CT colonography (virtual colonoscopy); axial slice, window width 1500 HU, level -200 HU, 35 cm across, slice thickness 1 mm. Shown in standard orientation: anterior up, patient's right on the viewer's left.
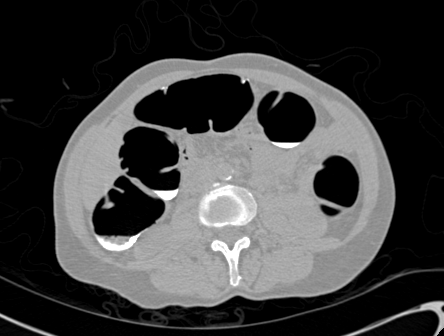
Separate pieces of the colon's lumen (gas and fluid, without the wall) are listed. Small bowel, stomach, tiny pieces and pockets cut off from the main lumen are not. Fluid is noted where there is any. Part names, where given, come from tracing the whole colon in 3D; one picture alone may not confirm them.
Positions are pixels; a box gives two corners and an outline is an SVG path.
Position: supine (lying on the back), as the fluid layers on the posterior side.
Height: about 5 cm above the top of the iliac crests. Colon lumen: 6 pieces.
Hepatic flexure running into the ascending colon, on the patient's right, at outline M121 176L149 197L161 200L163 211L154 222L140 230L130 247L108 250L95 237L93 213L103 198L101 209H110L115 205L108 193L111 189L121 194L125 191L114 184Z: 3.4 cm wide, about 20% fluid, contrast-tagged, about 750 HU, up to 15 mm deep, fluid at x1=95 y1=232 x2=140 y2=250. Transverse colon running into the hepatic flexure, on the patient's right, at x1=119 y1=127 x2=179 y2=199: 3.5 cm wide, 5% of it is fluid, tagged (1290 HU), up to 10 mm deep, fluid at x1=154 y1=187 x2=178 y2=199. Transverse colon, near the midline, at x1=134 y1=74 x2=253 y2=133: 3.7 cm wide. Transverse colon, on the patient's left, at x1=258 y1=91 x2=314 y2=147: 3.4 cm wide, about 5% fluid, contrast-tagged, about 1100 HU, up to 5 mm deep, fluid at x1=273 y1=142 x2=299 y2=147. Descending colon, on the patient's left, at x1=314 y1=156 x2=358 y2=206: 3.1 cm wide. Descending colon, on the patient's left, at x1=322 y1=206 x2=337 y2=214: 0.5 cm wide.